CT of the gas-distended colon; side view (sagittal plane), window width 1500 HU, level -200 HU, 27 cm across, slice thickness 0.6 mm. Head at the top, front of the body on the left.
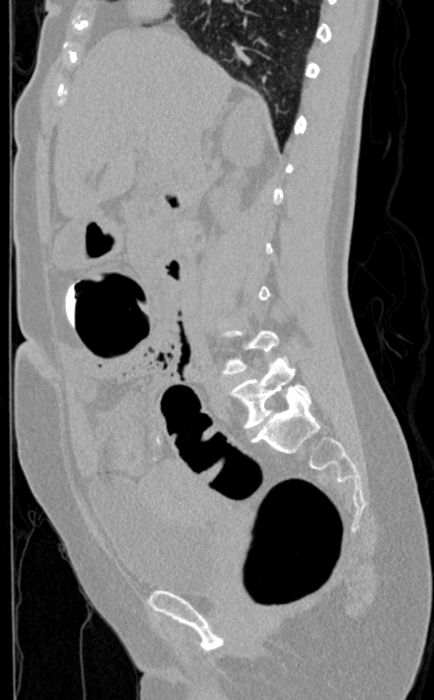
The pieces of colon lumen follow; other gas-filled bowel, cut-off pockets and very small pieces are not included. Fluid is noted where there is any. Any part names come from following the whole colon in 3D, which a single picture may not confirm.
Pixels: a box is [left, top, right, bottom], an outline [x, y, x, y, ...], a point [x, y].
Patient prone (face down): fluid settles along the front wall.
The plane lies 3 cm right of the midline. 3 separate pieces of colon lumen.
1. Transverse colon: [66, 274, 148, 356]; 4.1 cm wide; 5% of it is fluid, contrast-tagged, about 1080 HU, up to 7 mm deep, fluid at [66, 284, 77, 325].
2. Sigmoid colon: outline [174, 385, 191, 389, 198, 399, 199, 412, 210, 418, 211, 424, 202, 431, 201, 441, 220, 433, 227, 444, 259, 467, 261, 481, 249, 496, 231, 498, 211, 487, 225, 464, 223, 456, 198, 472, 180, 455, 175, 443, 178, 434, 169, 433, 161, 409, 164, 393]; 2.4 cm wide.
3. Rectum near the sigmoid colon: [244, 479, 342, 603]; 5.5 cm wide.